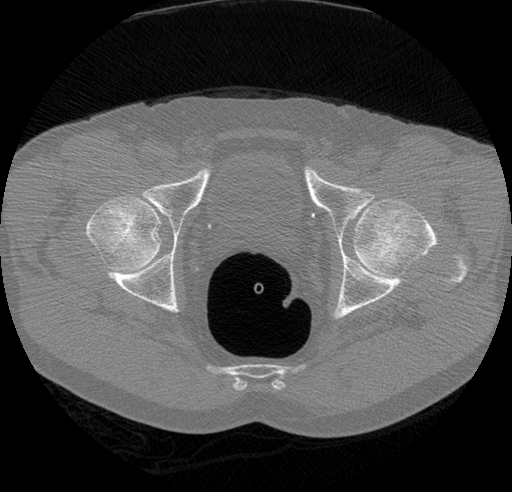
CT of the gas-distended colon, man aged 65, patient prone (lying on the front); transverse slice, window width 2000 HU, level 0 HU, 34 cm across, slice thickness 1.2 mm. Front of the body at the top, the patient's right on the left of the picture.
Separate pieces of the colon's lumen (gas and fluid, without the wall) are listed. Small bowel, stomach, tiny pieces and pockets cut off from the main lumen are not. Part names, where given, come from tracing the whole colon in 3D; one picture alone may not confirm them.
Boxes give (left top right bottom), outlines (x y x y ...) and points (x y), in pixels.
Level: about 14 cm below the iliac crests. The open lumen of the colon shows in one place.
1. Rectum, across the midline: (208 253 310 357); 4.9 cm wide; gas-filled, no fluid.